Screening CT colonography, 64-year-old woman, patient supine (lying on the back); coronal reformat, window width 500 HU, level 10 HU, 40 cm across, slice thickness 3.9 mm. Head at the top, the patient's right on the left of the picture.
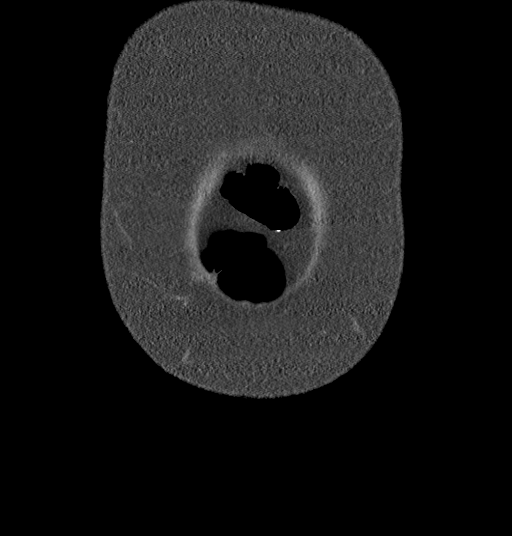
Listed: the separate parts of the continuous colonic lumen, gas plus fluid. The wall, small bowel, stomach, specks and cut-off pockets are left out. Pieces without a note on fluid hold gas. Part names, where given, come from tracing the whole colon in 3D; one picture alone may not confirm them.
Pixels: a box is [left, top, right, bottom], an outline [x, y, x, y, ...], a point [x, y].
2 separate pieces of colon lumen.
| Part | Side | Place | Width |
| --- | --- | --- | --- |
| colon | near the midline | [207, 234, 281, 298] | 3.8 cm |
| colon | near the midline | outline [256, 168, 271, 169, 277, 176, 273, 188, 276, 191, 281, 190, 293, 201, 297, 214, 289, 226, 273, 228, 232, 203, 231, 198, 235, 192, 233, 190, 227, 195, 223, 193, 222, 189, 228, 180, 234, 176, 245, 178] | 3.0 cm |